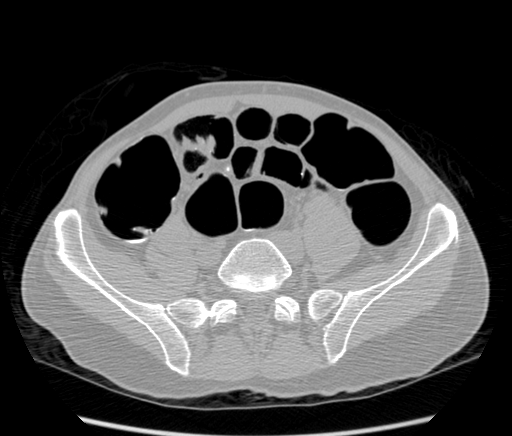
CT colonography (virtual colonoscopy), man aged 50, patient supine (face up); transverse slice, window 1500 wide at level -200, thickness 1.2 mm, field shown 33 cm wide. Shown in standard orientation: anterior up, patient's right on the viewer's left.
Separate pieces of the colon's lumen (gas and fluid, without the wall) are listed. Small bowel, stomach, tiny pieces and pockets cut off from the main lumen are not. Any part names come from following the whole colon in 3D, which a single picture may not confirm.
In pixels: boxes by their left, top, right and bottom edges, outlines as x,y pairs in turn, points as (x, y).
Height: about 4 cm below the iliac crests. 5 separate pieces of colon lumen.
| Part | Side | Place | Width | Content |
| --- | --- | --- | --- | --- |
| ascending colon near the cecum | on the patient's right | (l=95, t=136, r=179, b=243) | 4.2 cm | a little fluid, tagged (680 HU), up to 4 mm deep, fluid at (l=125, t=238, r=143, b=243) |
| sigmoid colon | on the patient's right | (l=186, t=174, r=236, b=235) | 3.1 cm | filled with gas |
| sigmoid colon | near the midline | (l=239, t=181, r=282, b=227) | 2.8 cm | filled with gas |
| sigmoid colon | on the patient's left | outline (330,113,346,119,348,131,360,128,383,146,391,160,392,176,365,178,346,187,337,187,319,175,301,149,314,135,314,122) | 3.6 cm | no fluid |
| sigmoid-descending junction | on the patient's left | (l=347, t=182, r=410, b=244) | 3.6 cm | filled with gas |